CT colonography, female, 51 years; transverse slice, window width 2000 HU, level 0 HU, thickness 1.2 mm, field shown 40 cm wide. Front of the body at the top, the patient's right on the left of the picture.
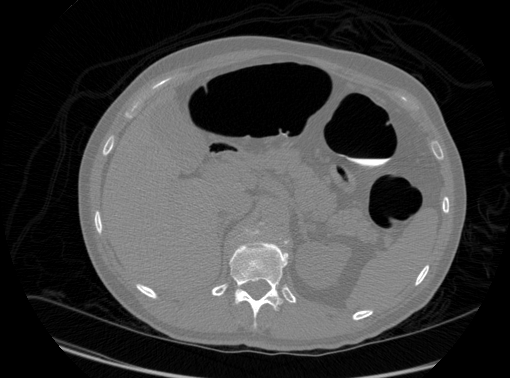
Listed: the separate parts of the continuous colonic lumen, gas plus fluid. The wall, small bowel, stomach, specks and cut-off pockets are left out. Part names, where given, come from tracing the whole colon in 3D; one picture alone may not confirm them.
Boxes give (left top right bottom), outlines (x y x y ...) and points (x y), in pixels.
The fluid lies against the posterior wall of the bowel, so the patient is supine (face up).
Height: about 14 cm above the top of the iliac crests. The open lumen of the colon shows in 3 places.
| Part | Side | Place | Width | Content |
| --- | --- | --- | --- | --- |
| loop of colon | across the midline | (189 63 331 136) | 5.3 cm | gas only |
| loop of colon | on the patient's left | (325 94 396 165) | 4.4 cm | about 5% fluid, tagged bright, near 1000 HU, up to 9 mm deep, fluid at (345 155 388 165) |
| loop of colon | on the patient's left | (369 176 421 227) | 3.0 cm | no fluid |